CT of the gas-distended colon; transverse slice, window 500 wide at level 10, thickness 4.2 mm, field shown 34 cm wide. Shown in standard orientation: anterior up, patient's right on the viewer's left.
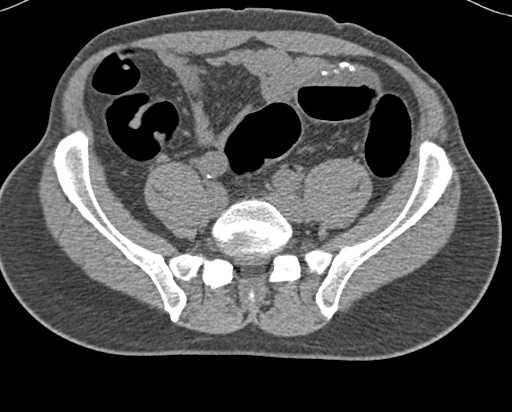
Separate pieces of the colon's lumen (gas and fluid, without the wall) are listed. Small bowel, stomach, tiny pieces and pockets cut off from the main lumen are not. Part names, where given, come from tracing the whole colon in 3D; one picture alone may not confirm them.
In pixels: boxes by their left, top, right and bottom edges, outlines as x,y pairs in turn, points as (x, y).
Position: prone, as the fluid layers on the anterior side.
Level: about 4 cm below the iliac crests. Colon lumen: 3 pieces.
1. Sigmoid colon, near the midline: outline (274,104,287,106,296,116,298,133,295,140,281,153,260,156,258,159,261,161,252,168,238,170,226,150,231,136,247,116); 3.0 cm wide; no fluid.
2. Sigmoid colon, on the patient's left: (l=299, t=64, r=370, b=119); 3.5 cm wide; fluid fills about 45%, not tagged, about 40 HU, up to 17 mm deep, fluid at (l=300, t=64, r=370, b=89).
3. Sigmoid-descending junction, on the patient's left: (l=366, t=96, r=408, b=175); 2.6 cm wide; gas-filled, no fluid.